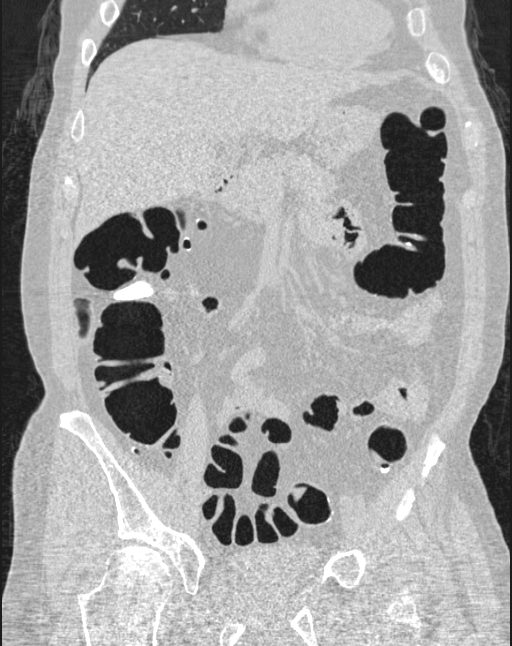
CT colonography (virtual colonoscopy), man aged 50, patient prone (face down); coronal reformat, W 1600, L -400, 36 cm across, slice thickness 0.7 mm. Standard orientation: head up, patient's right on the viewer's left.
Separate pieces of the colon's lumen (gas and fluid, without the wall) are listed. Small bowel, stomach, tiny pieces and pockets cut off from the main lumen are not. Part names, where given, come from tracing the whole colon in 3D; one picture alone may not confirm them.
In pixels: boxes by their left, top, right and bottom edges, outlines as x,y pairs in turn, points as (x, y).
Colon lumen: 8 pieces.
Loop of colon, on the patient's right, at outline (155,208,168,210,173,216,178,231,176,252,167,245,165,262,157,271,143,268,142,255,135,258,136,264,120,257,116,267,134,271,134,275,110,290,93,285,85,276,90,271,89,265,80,269,74,261,85,236,108,219,127,213,138,221,145,237,152,240,154,235,144,212): 2.9 cm wide, gas-filled, no fluid. Loop of colon, on the patient's right, at (l=94, t=302, r=163, b=384): 3.9 cm wide, a trace of fluid. Loop of colon, on the patient's right, at (l=105, t=378, r=176, b=443): 3.8 cm wide, no fluid. Loop of colon, on the patient's right, at (l=114, t=283, r=152, b=299): 1.1 cm wide, filled with fluid, tagged bright, near 2370 HU. Loop of colon, on the patient's right, at (l=164, t=430, r=179, b=448): 0.8 cm wide, gas only. Loop of colon, on the patient's left, at outline (303,483,304,485,306,485,309,487,311,487,319,491,321,491,325,496,326,502,327,503,327,508,329,512,328,513,328,516,324,520,322,520,321,522,318,522,317,523,309,523,308,522,305,522,304,520,302,520,298,516,298,513,294,508,292,507,288,501,289,495,291,495,292,500,294,503,296,503,299,501,299,499,302,497,308,488,306,485,299,485,302,485): 2.1 cm wide, gas only. Loop of colon, on the patient's left, at outline (433,107,442,112,444,124,436,129,425,128,424,132,429,137,442,133,446,144,445,156,439,159,442,173,437,178,443,189,443,211,438,223,443,246,441,277,420,292,408,287,404,297,370,292,357,283,357,263,386,245,418,250,411,241,403,241,399,236,415,241,428,239,420,233,395,229,396,206,415,204,397,201,400,191,390,187,384,162,390,149,383,146,381,128,393,113,404,115,412,125,421,128,421,115): 3.8 cm wide, gas only. Loop of colon, on the patient's left, at (l=369, t=428, r=404, b=460): 2.0 cm wide, filled with gas.